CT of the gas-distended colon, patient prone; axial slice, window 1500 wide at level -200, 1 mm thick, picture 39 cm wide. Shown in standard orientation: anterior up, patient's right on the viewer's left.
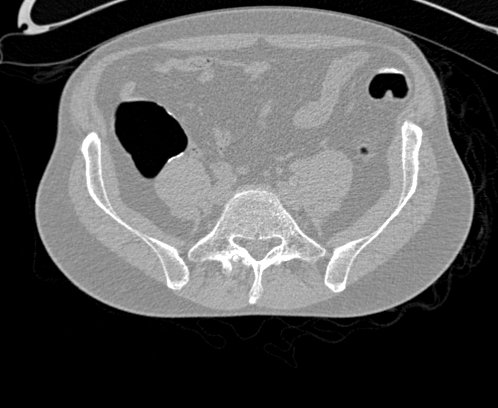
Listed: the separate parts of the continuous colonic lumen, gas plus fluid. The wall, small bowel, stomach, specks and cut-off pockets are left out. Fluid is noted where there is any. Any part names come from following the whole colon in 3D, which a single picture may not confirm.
Positions are pixels; a box gives two corners and an outline is an SVG path.
Level: about 4 cm below the top of the iliac crests. 2 separate pieces of colon lumen.
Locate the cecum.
On the patient's right, x1=115 y1=99 x2=186 y2=177, 4.3 cm wide, gas-filled; some tagged residue lies along the wall.
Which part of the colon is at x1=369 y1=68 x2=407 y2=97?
Sigmoid colon, 1.6 cm wide, 15% of it is fluid, tagged (500 HU), up to 5 mm deep, fluid at x1=379 y1=68 x2=401 y2=74.